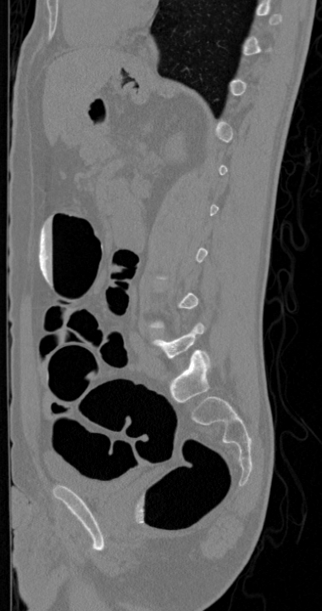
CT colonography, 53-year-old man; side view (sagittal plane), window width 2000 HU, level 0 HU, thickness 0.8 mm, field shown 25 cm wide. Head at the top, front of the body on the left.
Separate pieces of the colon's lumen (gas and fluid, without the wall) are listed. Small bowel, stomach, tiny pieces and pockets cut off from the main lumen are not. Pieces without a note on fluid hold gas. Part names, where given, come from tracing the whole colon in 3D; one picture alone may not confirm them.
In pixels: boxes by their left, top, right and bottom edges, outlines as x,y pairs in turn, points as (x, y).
The fluid lies against the front wall of the bowel, so the patient is prone (face down).
The plane lies 3 cm left of the midline. The open lumen of the colon shows in 5 places.
1. Transverse colon: (l=38, t=214, r=100, b=297); 4.8 cm wide; fluid fills about 20%, contrast-tagged, about 500 HU, up to 13 mm deep, fluid at (l=38, t=217, r=53, b=287).
2. Sigmoid colon: (l=49, t=346, r=96, b=400); 3.0 cm wide.
3. Sigmoid colon: outline (60,419,75,421,89,433,106,436,109,440,109,455,113,453,116,441,127,443,136,464,109,479,82,474,53,446,54,425); 3.1 cm wide.
4. Sigmoid colon: outline (114,380,142,385,169,403,176,424,168,459,151,462,139,454,136,442,147,442,149,436,126,433,132,423,129,415,124,418,120,430,112,430,90,420,79,408,89,392); 3.3 cm wide.
5. Rectum: outline (188,440,221,457,228,471,229,486,215,506,188,526,170,529,150,525,145,521,146,493,170,472,193,466,183,454); 4.3 cm wide; gas-filled; some tagged residue lies along the wall.